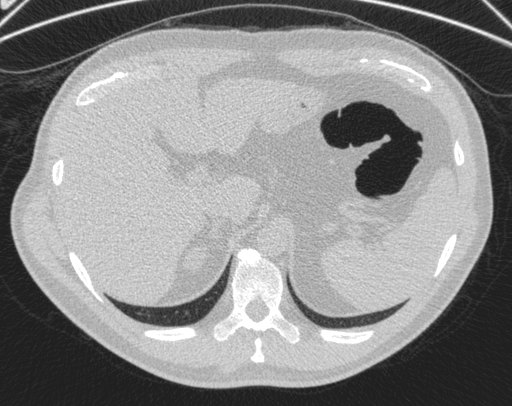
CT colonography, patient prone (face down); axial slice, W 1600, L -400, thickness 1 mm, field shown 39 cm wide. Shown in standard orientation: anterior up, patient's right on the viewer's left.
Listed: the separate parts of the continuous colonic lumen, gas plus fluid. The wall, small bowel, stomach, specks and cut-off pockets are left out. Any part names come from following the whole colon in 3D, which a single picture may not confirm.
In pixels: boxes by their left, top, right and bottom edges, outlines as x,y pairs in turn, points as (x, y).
Level: about 22 cm above the top of the iliac crests. One piece of colon lumen.
1. Splenic flexure running into the transverse colon, on the patient's left: outline (360,102,391,110,406,127,420,134,421,139,416,141,420,156,414,158,417,161,403,184,392,193,366,195,356,185,357,168,391,140,389,134,360,145,350,141,340,147,330,144,322,130,322,121,328,114,336,111,339,118,344,108); 3.2 cm wide; gas-filled, no fluid.